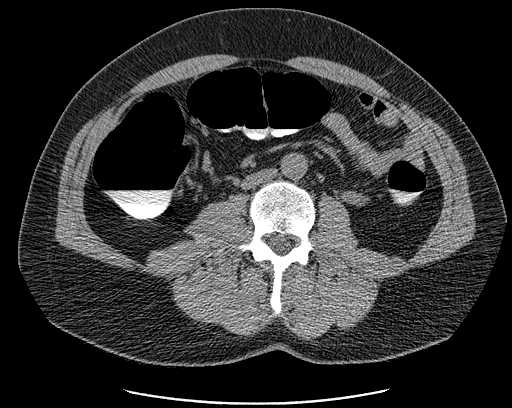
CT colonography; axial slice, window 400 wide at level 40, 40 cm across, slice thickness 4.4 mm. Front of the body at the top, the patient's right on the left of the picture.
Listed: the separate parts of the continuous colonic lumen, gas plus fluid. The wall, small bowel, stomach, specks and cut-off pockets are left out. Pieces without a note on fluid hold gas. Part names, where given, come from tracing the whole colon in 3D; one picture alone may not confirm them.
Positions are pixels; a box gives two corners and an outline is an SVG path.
The fluid lies against the back wall of the bowel, so the patient is supine (lying on the back).
The slice lies about 4 cm above the top of the iliac crests. 3 separate pieces of colon lumen.
Colon, on the patient's right, at x1=95 y1=94 x2=187 y2=218: 5.5 cm wide, about 20% fluid, tagged (290 HU), up to 25 mm deep, fluid at x1=102 y1=187 x2=172 y2=218. Colon, across the midline, at x1=188 y1=69 x2=322 y2=139: 4.0 cm wide, 10% of it is fluid, tagged bright, near 300 HU, up to 12 mm deep, fluid at x1=239 y1=125 x2=300 y2=139 and x1=219 y1=126 x2=231 y2=131. Colon, on the patient's left, at x1=389 y1=166 x2=424 y2=202: 2.1 cm wide, 30% of it is fluid, near 190 HU, up to 12 mm deep, fluid at x1=394 y1=188 x2=420 y2=202.